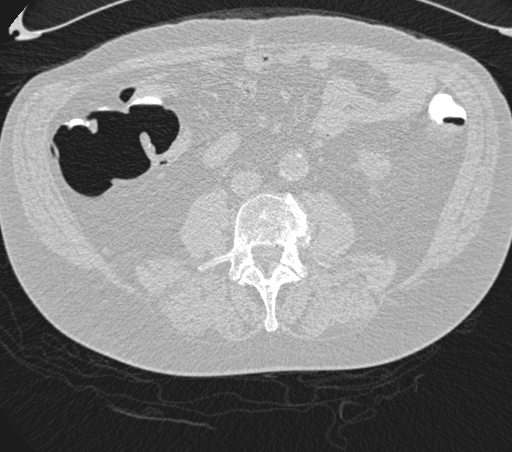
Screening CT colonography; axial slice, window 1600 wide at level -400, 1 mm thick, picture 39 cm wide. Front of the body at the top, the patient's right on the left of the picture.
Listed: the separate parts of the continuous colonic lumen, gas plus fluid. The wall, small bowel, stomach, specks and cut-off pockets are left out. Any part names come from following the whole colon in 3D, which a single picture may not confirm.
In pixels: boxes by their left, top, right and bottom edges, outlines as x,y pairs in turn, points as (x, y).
Position: prone (face down), as the fluid layers on the front side.
Level: about 2 cm above the top of the iliac crests. Colon lumen: 2 pieces.
1. Colonic loop, on the patient's right: outline (145,97,159,99,162,108,177,118,178,130,168,147,157,153,143,130,138,140,149,160,143,172,134,177,112,177,111,185,96,195,74,189,65,179,53,139,60,127,79,119,95,134,98,120,88,118,91,113,108,107,111,112,128,114,132,102); 4.2 cm wide; about 5% fluid, tagged (630 HU), up to 8 mm deep, fluid at (l=132, t=97, r=161, b=106), (l=98, t=107, r=110, b=111) and (l=67, t=119, r=86, b=129).
2. Colonic loop, on the patient's left: (l=443, t=94, r=465, b=124); 1.4 cm wide; fluid fills about 80%, tagged bright, near 880 HU, up to 20 mm deep, fluid at (l=443, t=94, r=465, b=119).